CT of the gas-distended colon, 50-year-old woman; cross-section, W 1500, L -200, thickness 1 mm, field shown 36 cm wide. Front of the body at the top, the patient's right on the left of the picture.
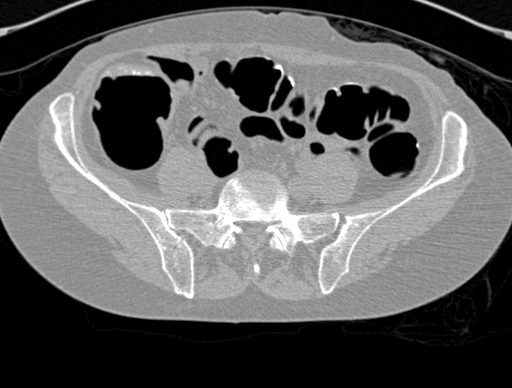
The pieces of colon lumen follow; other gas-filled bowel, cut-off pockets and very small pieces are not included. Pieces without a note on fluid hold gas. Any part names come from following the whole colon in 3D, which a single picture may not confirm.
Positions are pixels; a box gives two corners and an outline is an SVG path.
Position: prone (lying on the front), as the fluid layers on the anterior side.
Level: about 5 cm below the top of the iliac crests. The open lumen of the colon shows in 7 places.
Cecum, on the patient's right, at x1=93 y1=65 x2=170 y2=169: 4.3 cm wide, about 5% fluid, near 140 HU, up to 10 mm deep, fluid at x1=105 y1=65 x2=154 y2=78. Transverse colon, near the midline, at outline M251 58L271 61V67L280 72L273 91L268 97L266 109L263 111L250 109L244 105L235 90L231 86H225L215 73V68L220 62L228 63L229 71L232 73L241 60Z: 3.0 cm wide, gas, with bright residue at its wall. Transverse colon, near the midline, at x1=272 y1=77 x2=291 y2=109: 0.7 cm wide, gas, with bright residue at its wall. Transverse colon, on the patient's left, at x1=290 y1=98 x2=303 y2=114: 0.8 cm wide. Transverse colon, on the patient's left, at outline M352 85L360 87L364 94H368L371 88H376L404 99L408 106L406 119L391 117V108L388 106L379 120V110H375L371 124L369 116H365L362 125L365 133L359 138H347L335 130L331 133L320 131L317 122L328 91L333 90L339 97L342 95V86Z: 2.6 cm wide, gas-filled; some tagged residue lies along the wall. Sigmoid colon, on the patient's left, at x1=368 y1=124 x2=391 y2=140: 0.6 cm wide. Sigmoid colon, on the patient's left, at x1=370 y1=133 x2=417 y2=175: 2.7 cm wide.
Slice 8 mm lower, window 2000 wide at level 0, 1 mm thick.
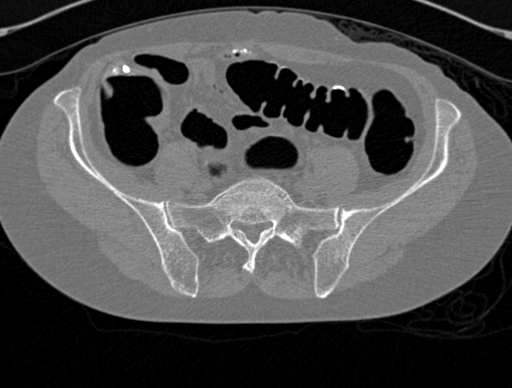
4 separate pieces of colon lumen.
Cecum, on the patient's right, at x1=101 y1=66 x2=161 y2=165: 3.1 cm wide, fluid fills about 5%, tagged (440 HU), up to 8 mm deep, fluid at x1=108 y1=66 x2=135 y2=77. Transverse colon, on the patient's left, at outline M246 61L274 64L275 80L282 69H288L296 76L291 82L293 88L300 80L302 86H312L308 94L312 100L320 87L326 89V103L332 100L333 90L342 91L346 98L350 89L356 90L366 106L358 137L349 138L347 127L341 136L331 135L321 123L315 130H309V108L299 125L283 115L285 104L277 116L264 113L265 100L254 111L226 76L232 64Z: 2.9 cm wide, gas-filled; some tagged residue lies along the wall. Sigmoid colon, near the midline, at x1=246 y1=137 x2=296 y2=167: 2.1 cm wide. Sigmoid colon, on the patient's left, at x1=365 y1=90 x2=413 y2=173: 2.8 cm wide.
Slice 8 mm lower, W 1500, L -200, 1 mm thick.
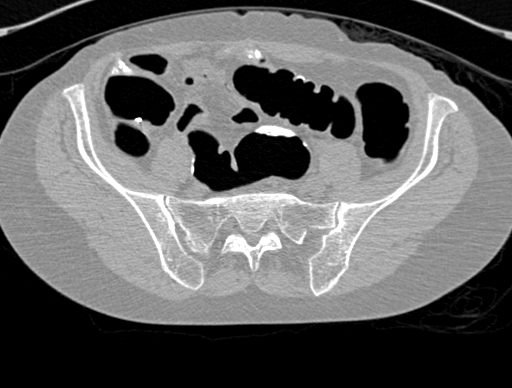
The open lumen of the colon shows in 5 places.
Cecum, on the patient's right, at outline M119 62L125 63L136 77L152 81L171 97L173 108L161 124H153L140 116L125 118L113 112L105 98V92L111 77L110 72Z: 3.0 cm wide, 10% of it is fluid, contrast-tagged, about 440 HU, up to 11 mm deep, fluid at x1=110 y1=62 x2=135 y2=76. Cecum, on the patient's right, at x1=115 y1=124 x2=148 y2=155: 1.7 cm wide. Sigmoid colon, across the midline, at outline M264 126L289 130L301 141L309 162L300 176L271 174L214 190L194 175L196 154L189 143L190 133L200 131L211 136L217 143L216 152L220 155L226 151L230 168L237 172L236 147L244 137Z: 3.4 cm wide, 5% of it is fluid, contrast-tagged, about 1410 HU, up to 8 mm deep, fluid at x1=257 y1=126 x2=294 y2=137. Transverse colon, on the patient's left, at outline M243 66L263 68L271 74L286 70L293 75V82L300 79L304 84L312 83L315 94L322 86H327L332 91L333 103L342 97L351 105L354 118L351 133L337 137L331 132L332 121L320 130L307 122L294 124L279 111L273 115L264 111L258 101L247 98L235 87V72Z: 2.7 cm wide. Sigmoid colon, on the patient's left, at x1=357 y1=83 x2=408 y2=160: 3.1 cm wide.